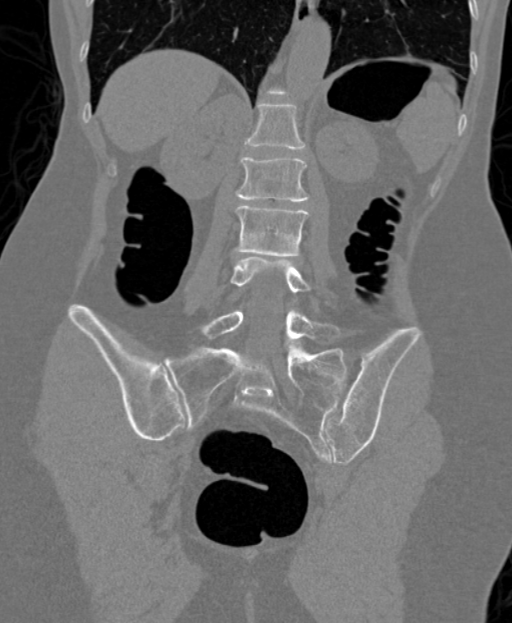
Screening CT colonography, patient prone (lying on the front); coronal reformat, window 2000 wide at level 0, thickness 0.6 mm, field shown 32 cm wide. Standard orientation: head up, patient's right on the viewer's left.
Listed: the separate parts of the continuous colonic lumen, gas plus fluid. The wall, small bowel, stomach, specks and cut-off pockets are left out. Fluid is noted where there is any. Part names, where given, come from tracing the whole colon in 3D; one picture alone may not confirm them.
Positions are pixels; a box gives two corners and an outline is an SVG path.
Colon lumen: 3 pieces.
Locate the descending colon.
On the patient's left, outline M377 198H381L398 212L396 222L390 218L384 221L386 225L393 226L392 231L387 233L392 235L389 248H374L387 255L386 259L373 262L375 266H386L385 271L379 275L384 279L379 292L370 291L357 283L358 278L371 272L351 270V264L345 254L352 234L370 236L369 232L358 227V223Z, 1.8 cm wide.
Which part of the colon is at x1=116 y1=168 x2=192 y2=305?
Hepatic flexure running into the ascending colon, 3.3 cm wide.
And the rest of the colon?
Rectum near the sigmoid colon, near the midline, x1=196 y1=431 x2=307 y2=545, 3.9 cm wide.